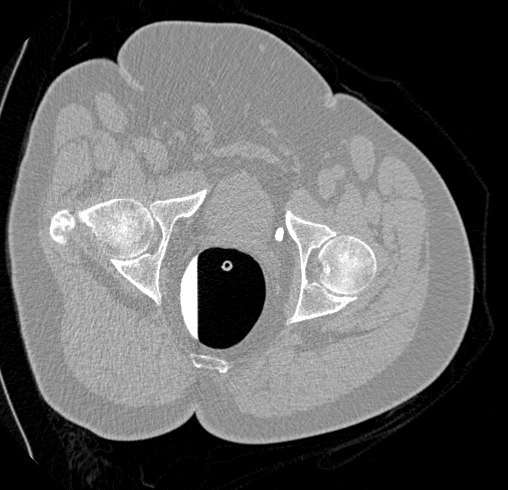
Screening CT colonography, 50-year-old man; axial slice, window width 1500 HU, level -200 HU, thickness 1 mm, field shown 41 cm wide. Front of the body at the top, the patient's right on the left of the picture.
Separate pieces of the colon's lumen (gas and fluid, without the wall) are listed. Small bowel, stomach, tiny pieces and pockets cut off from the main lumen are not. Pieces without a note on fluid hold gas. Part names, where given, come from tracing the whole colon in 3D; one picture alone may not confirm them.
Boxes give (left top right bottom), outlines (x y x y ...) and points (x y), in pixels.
Position: in right lateral decubitus, as the fluid layers on the right side.
Height: about 15 cm below the iliac crests. The open lumen of the colon shows in one place.
1. Rectum, near the midline: (181 248 265 348); 6.8 cm wide; fluid fills about 15%, tagged (880 HU), up to 18 mm deep, fluid at (181 251 202 338).